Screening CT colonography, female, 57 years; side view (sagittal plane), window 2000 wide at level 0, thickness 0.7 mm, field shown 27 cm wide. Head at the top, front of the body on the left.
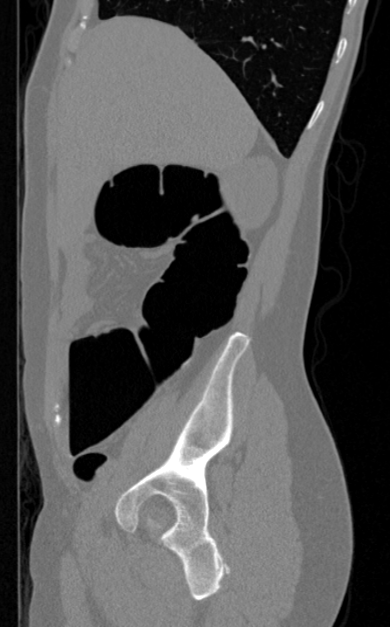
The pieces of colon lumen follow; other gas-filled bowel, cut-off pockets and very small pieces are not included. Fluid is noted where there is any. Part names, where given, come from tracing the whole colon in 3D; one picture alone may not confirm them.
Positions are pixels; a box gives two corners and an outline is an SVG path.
Patient prone (face down): fluid settles along the front wall.
The plane lies 7 cm right of the midline. The open lumen of the colon shows in 2 places.
| Part | Place | Width | Content |
| --- | --- | --- | --- |
| ascending colon | outline M225 212L247 247L246 260L236 264L237 268H245L246 274L235 296L231 317L206 334L195 335L190 355L154 385L147 399L127 419L75 454L105 456L90 479H82L66 465L68 457L55 438V391L60 382L61 347L68 339L97 338L125 329L132 333L150 370V360L139 336L142 328H150L143 315L147 292L154 284L165 281L161 277L176 259L177 244L187 242L183 236L199 223Z | 6.0 cm | 10% of it is fluid, untagged (40 HU), fluid at x1=54 y1=339 x2=79 y2=469 |
| transverse colon running into the right colic (hepatic) flexure | x1=95 y1=165 x2=221 y2=246 | 4.5 cm | gas |